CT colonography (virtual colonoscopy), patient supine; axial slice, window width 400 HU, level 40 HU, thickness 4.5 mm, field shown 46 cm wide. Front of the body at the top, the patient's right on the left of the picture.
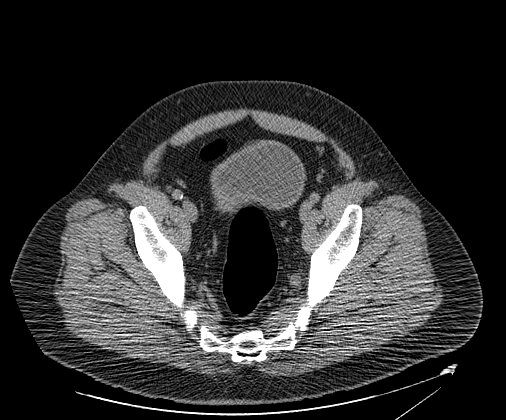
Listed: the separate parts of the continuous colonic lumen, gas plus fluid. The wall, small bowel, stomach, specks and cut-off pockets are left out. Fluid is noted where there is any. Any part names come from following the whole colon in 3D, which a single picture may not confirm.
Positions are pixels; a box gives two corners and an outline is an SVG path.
Level: about 10 cm below the iliac crests. Colon lumen: one piece.
1. Rectum near the sigmoid colon, near the midline: x1=224 y1=210 x2=276 y2=312; 4.5 cm wide.